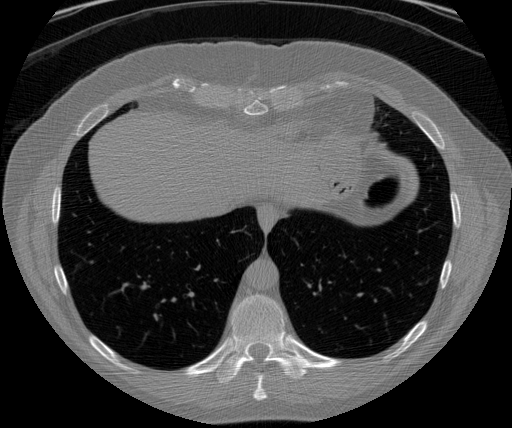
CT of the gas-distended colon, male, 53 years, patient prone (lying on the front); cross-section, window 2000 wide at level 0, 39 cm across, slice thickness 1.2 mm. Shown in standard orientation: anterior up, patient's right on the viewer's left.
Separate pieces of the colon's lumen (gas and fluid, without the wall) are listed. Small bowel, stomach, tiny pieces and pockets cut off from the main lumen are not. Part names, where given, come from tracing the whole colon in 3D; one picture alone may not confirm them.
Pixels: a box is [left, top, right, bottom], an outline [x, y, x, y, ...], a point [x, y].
Height: about 23 cm above the top of the iliac crests. Colon lumen: one piece.
Loop of colon, on the patient's left, at [366, 179, 397, 205]: 1.6 cm wide, filled with gas.